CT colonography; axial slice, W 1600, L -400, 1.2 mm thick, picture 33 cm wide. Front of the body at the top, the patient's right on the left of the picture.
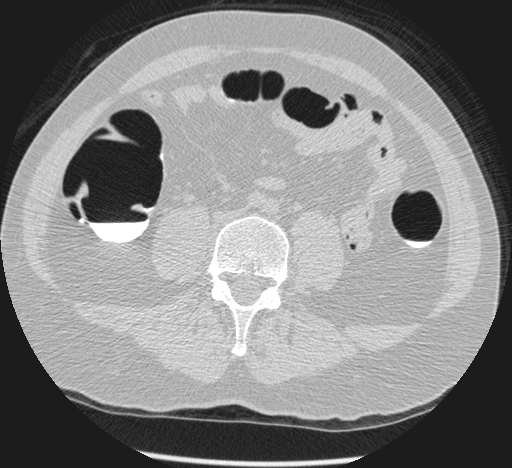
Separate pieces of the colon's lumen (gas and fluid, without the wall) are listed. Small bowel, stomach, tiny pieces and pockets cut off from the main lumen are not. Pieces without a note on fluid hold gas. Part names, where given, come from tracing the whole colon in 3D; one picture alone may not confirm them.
In pixels: boxes by their left, top, right and bottom edges, outlines as x,y pairs in turn, points as (x, y).
The fluid lies against the posterior wall of the bowel, so the patient is supine (lying on the back).
Height: at the iliac crests. The open lumen of the colon shows in 3 places.
| Part | Side | Place | Width | Content |
| --- | --- | --- | --- | --- |
| cecum | on the patient's right | outline (126,110,145,113,156,125,160,134,157,157,161,180,152,205,135,202,129,206,132,212,146,216,143,230,129,240,114,241,99,236,88,223,82,204,82,199,89,196,87,181,83,179,70,195,64,193,63,183,71,160,95,132,107,132,94,135,96,140,138,145,111,122,114,114) | 4.1 cm | fluid fills about 10%, contrast-tagged, about 1550 HU, up to 14 mm deep, fluid at (l=88, t=220, r=146, b=241) |
| transverse colon | near the midline | (l=223, t=70, r=282, b=100) | 1.7 cm | gas |
| descending colon | on the patient's left | (l=392, t=192, r=440, b=246) | 2.9 cm | fluid fills about 5%, tagged bright, near 1080 HU, up to 5 mm deep, fluid at (l=409, t=239, r=429, b=246) |
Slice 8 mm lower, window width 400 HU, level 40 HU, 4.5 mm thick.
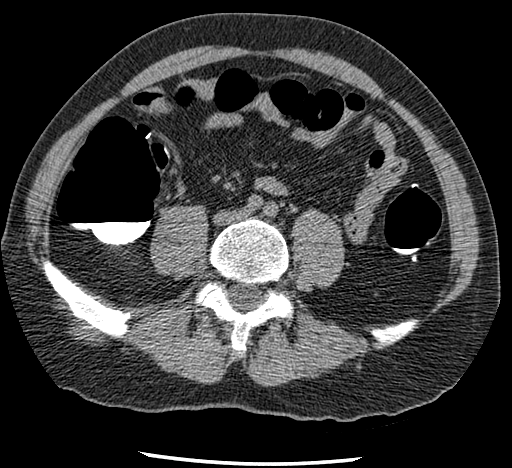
2 separate pieces of colon lumen.
| Part | Side | Place | Width | Content |
| --- | --- | --- | --- | --- |
| cecum | on the patient's right | (l=58, t=118, r=158, b=243) | 4.8 cm | about 15% fluid, tagged (1510 HU), up to 16 mm deep, fluid at (l=71, t=219, r=148, b=243) |
| junction of the sigmoid and descending colon | on the patient's left | (l=386, t=187, r=439, b=253) | 2.7 cm | about 5% fluid, contrast-tagged, about 680 HU, up to 4 mm deep, fluid at (l=396, t=247, r=416, b=253) |
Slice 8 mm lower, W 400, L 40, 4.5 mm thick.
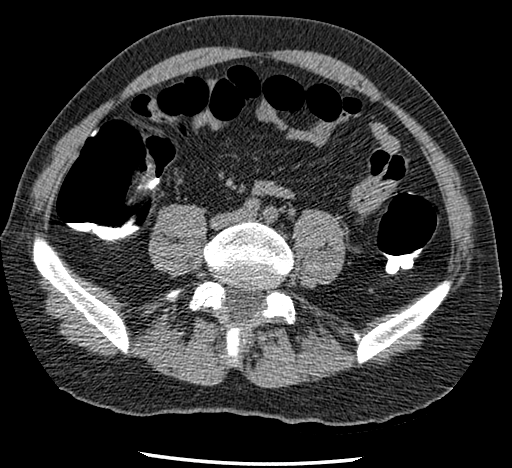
2 separate pieces of colon lumen.
| Part | Side | Place | Width | Content |
| --- | --- | --- | --- | --- |
| cecum | on the patient's right | (l=58, t=148, r=131, b=237) | 3.9 cm | fluid fills about 10%, tagged bright, near 1140 HU, up to 12 mm deep, fluid at (l=68, t=220, r=120, b=237) |
| junction of the sigmoid and descending colon | on the patient's left | (l=380, t=194, r=435, b=267) | 3.0 cm | fluid fills about 15%, tagged bright, near 1270 HU, up to 12 mm deep, fluid at (l=388, t=249, r=417, b=267) |